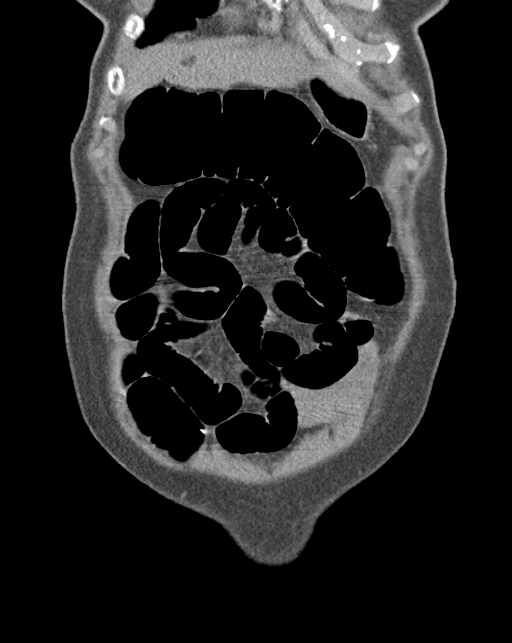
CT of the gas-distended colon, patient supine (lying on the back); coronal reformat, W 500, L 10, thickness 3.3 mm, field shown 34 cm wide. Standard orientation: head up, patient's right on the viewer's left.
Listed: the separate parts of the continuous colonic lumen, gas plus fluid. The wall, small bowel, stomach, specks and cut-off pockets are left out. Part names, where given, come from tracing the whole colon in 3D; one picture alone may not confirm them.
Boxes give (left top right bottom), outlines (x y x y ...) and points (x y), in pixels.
3 separate pieces of colon lumen.
1. Transverse colon running into the hepatic flexure, across the midline: outline (156 88 197 98 216 95 221 115 230 92 260 92 263 102 272 92 286 95 318 123 311 146 324 131 345 141 363 175 347 200 371 189 386 214 384 247 395 259 396 298 381 301 378 294 370 298 351 287 350 273 341 275 321 249 310 246 291 212 293 204 280 206 280 197 266 188 269 173 257 180 239 175 240 165 232 177 206 174 201 167 197 175 166 183 128 173 121 152 130 111 135 100); 5.7 cm wide; gas only.
2. Cecum, on the patient's right: (126 359 141 380); 1.0 cm wide; no fluid.
3. Cecum, on the patient's right: outline (143 378 153 378 163 384 198 423 200 438 185 455 176 455 171 446 157 443 154 440 157 431 148 433 141 426 132 408 129 393 134 384); 2.8 cm wide; gas only.